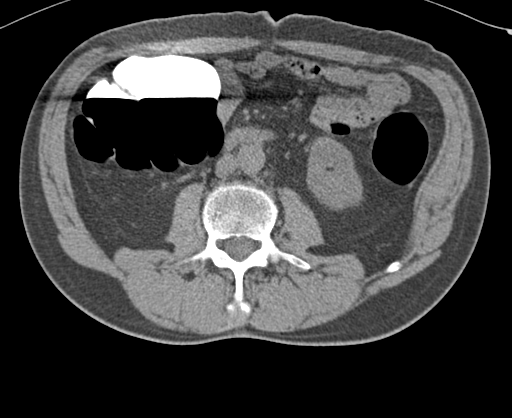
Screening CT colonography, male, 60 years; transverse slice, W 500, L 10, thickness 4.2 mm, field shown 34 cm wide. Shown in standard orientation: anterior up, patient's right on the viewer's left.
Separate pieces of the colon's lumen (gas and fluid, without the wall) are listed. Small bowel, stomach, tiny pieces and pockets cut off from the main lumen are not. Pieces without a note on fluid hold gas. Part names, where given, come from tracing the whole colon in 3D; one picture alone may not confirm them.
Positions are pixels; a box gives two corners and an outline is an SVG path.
Patient prone (lying on the front): fluid settles along the front wall.
Height: about 5 cm above the top of the iliac crests. The open lumen of the colon shows in 2 places.
1. Stretch from the ascending colon to the cecum, on the patient's right: x1=75 y1=56 x2=221 y2=168; 6.1 cm wide; fluid fills about 35%, tagged (950 HU), up to 30 mm deep, fluid at x1=88 y1=56 x2=215 y2=101.
2. Descending colon, on the patient's left: x1=374 y1=114 x2=426 y2=181; 3.2 cm wide.